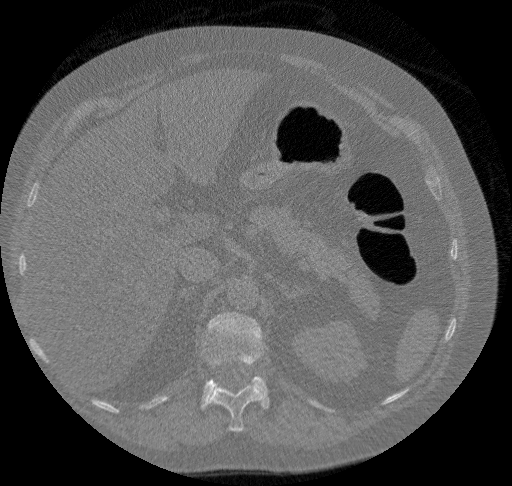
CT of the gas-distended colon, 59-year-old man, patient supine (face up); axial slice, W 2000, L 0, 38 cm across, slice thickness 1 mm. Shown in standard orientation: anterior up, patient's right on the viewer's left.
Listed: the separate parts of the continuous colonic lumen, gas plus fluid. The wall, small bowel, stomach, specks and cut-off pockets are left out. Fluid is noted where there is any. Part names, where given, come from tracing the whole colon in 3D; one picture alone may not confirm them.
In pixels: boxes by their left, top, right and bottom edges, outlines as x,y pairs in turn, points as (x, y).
The slice lies about 14 cm above the top of the iliac crests. 3 separate pieces of colon lumen.
Loop of colon, on the patient's left, at (l=348, t=173, r=402, b=214): 2.9 cm wide. Loop of colon, on the patient's left, at (l=357, t=229, r=415, b=283): 3.0 cm wide. Loop of colon, on the patient's left, at (l=375, t=216, r=404, b=229): 0.9 cm wide.
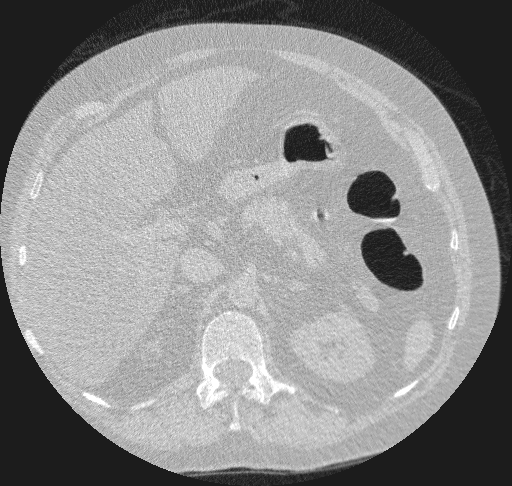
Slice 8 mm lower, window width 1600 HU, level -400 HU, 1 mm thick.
Colon lumen: 2 pieces.
Loop of colon, on the patient's left, at (l=348, t=172, r=399, b=216): 3.0 cm wide. Loop of colon, on the patient's left, at (l=362, t=229, r=422, b=289): 2.9 cm wide.
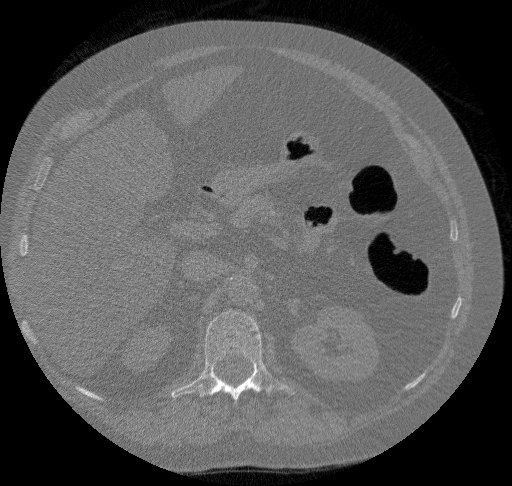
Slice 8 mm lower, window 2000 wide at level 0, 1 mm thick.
2 separate pieces of colon lumen.
Loop of colon, on the patient's left, at (l=349, t=166, r=396, b=213): 2.9 cm wide. Loop of colon, on the patient's left, at outline (381,233,387,236,393,246,391,251,394,255,405,252,412,260,419,259,426,267,426,287,419,293,393,289,393,286,386,284,374,272,368,253,369,247): 2.5 cm wide.